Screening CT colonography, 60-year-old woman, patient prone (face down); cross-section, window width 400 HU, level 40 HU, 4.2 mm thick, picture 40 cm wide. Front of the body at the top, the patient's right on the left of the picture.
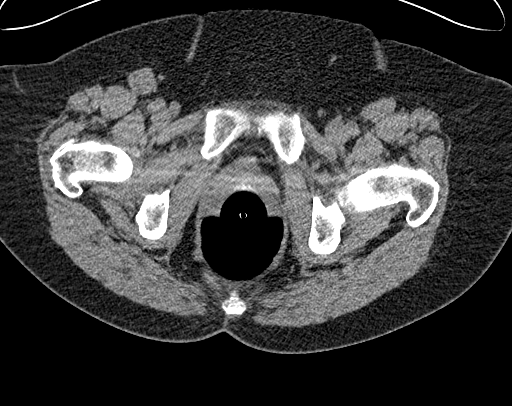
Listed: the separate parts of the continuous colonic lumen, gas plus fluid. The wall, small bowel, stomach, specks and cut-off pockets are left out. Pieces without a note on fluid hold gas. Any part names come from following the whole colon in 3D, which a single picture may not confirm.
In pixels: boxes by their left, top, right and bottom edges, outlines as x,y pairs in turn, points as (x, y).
Height: about 17 cm below the top of the iliac crests. Colon lumen: one piece.
1. Rectum: (l=203, t=194, r=281, b=275); 4.9 cm wide.
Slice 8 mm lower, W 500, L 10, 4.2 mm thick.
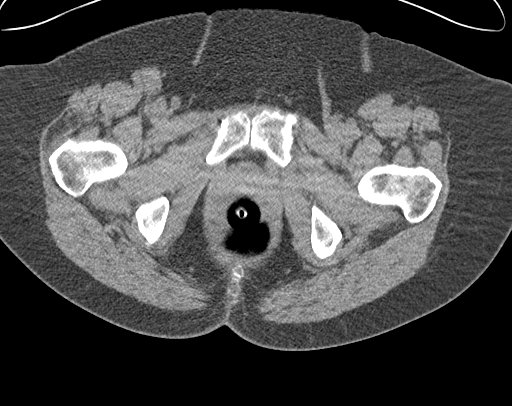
The open lumen of the colon shows in one place.
1. Rectum, near the midline: outline (249,205,251,207,253,206,256,210,256,213,257,214,256,215,256,220,253,224,248,227,247,226,246,227,238,227,234,223,234,221,237,218,236,217,237,217,238,220,241,221,244,221,248,217,249,215,248,206); 0.7 cm wide.